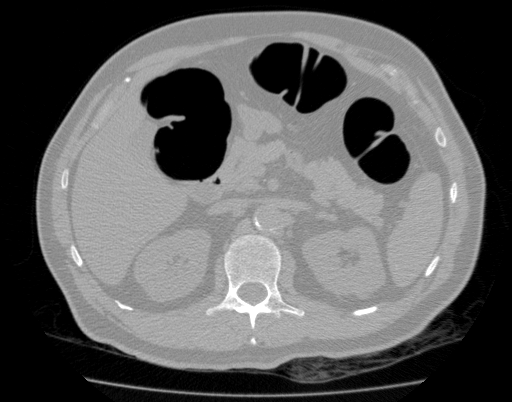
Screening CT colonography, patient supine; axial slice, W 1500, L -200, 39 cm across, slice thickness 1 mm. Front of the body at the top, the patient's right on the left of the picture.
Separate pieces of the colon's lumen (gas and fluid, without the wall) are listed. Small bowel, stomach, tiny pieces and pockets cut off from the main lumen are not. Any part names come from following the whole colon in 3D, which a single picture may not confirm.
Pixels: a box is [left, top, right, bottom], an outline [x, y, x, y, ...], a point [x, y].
Height: about 11 cm above the top of the iliac crests. The open lumen of the colon shows in 4 places.
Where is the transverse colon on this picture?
Transverse colon running into the right colic (hepatic) flexure, on the patient's right, [142, 69, 230, 180], 4.5 cm wide, no fluid; on the patient's left, outline [277, 43, 302, 47, 301, 75, 310, 49, 317, 52, 313, 70, 324, 56, 336, 61, 345, 76, 343, 89, 314, 110, 302, 112, 297, 109, 301, 82, 292, 104, 283, 97, 289, 90, 287, 88, 279, 92, 264, 88, 255, 79, 251, 65, 268, 46], 3.3 cm wide, filled with gas.
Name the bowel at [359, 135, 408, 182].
Left colic (splenic) flexure, 2.9 cm wide, filled with gas.
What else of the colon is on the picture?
Left colic (splenic) flexure, on the patient's left, [344, 98, 393, 156], 2.7 cm wide, gas only.